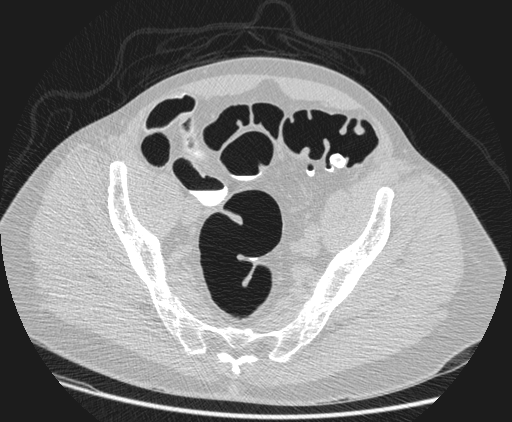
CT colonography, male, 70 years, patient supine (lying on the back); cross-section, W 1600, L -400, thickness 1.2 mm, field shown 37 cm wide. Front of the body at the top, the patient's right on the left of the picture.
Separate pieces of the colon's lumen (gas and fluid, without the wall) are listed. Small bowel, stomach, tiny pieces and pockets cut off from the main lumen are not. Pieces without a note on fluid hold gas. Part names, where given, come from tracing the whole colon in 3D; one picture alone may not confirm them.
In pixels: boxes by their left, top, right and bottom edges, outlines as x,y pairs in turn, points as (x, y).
The slice lies about 10 cm below the top of the iliac crests. The open lumen of the colon shows in 3 places.
Sigmoid colon near the rectum, near the midline, at (l=199, t=190, r=281, b=316): 3.1 cm wide. Sigmoid colon, near the midline, at (l=221, t=132, r=272, b=179): 2.5 cm wide, about 5% fluid, tagged bright, near 960 HU, up to 6 mm deep, fluid at (l=233, t=172, r=260, b=179). Sigmoid colon, on the patient's left, at outline (303,110,309,120,313,117,312,110,330,116,345,116,338,129,342,136,347,132,352,119,355,119,353,132,358,136,363,135,366,130,361,122,366,121,377,143,362,160,350,166,347,166,347,155,333,152,332,165,329,156,327,167,326,157,331,146,326,137,322,139,323,151,319,158,310,157,309,146,305,145,296,152,284,140,285,121,288,119,293,123,294,114): 2.0 cm wide, gas-filled; some tagged residue lies along the wall.